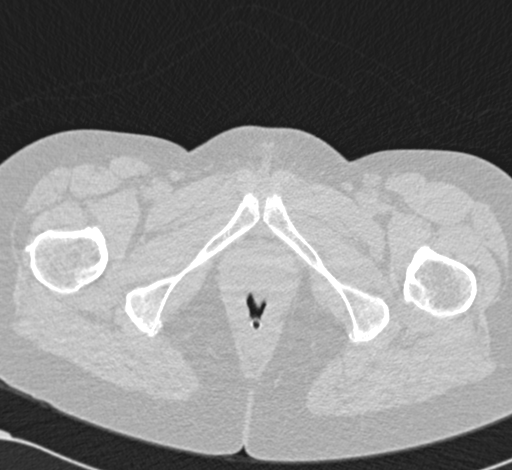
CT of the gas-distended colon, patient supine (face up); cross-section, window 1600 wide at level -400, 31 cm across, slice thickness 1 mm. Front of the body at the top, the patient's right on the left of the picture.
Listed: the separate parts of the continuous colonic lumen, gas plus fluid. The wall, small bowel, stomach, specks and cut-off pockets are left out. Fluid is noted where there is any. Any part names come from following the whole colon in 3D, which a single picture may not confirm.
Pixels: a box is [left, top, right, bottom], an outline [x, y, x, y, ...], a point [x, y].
Height: about 19 cm below the top of the iliac crests. The open lumen of the colon shows in one place.
1. Rectum, near the midline: [248, 296, 264, 316]; 0.5 cm wide.